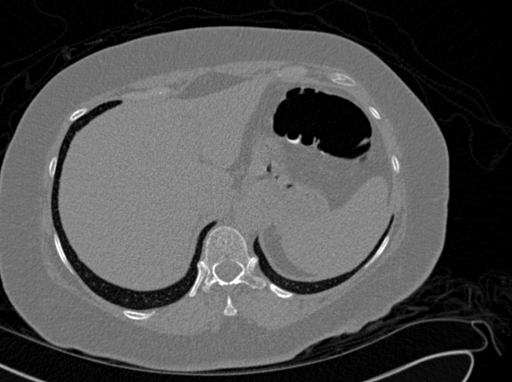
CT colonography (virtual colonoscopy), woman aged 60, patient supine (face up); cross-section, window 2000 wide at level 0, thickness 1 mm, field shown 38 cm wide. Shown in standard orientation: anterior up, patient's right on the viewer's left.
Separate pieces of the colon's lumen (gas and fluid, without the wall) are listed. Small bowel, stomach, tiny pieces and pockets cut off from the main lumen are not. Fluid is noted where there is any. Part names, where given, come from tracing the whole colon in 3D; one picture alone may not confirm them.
Positions are pixels; a box gives two corners and an outline is an SVG path.
The slice lies about 15 cm above the iliac crests. Colon lumen: one piece.
1. Left colic (splenic) flexure, on the patient's left: x1=274 y1=88 x2=370 y2=158; 3.7 cm wide; gas-filled; some tagged residue lies along the wall.